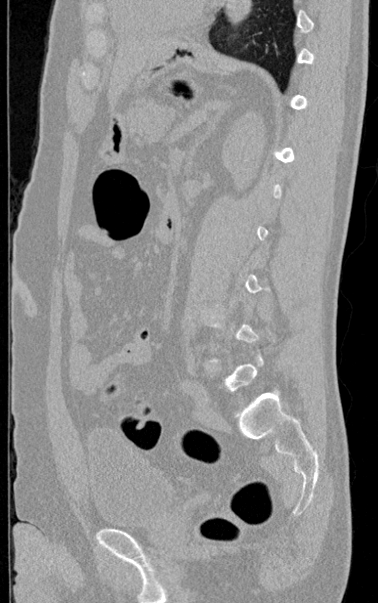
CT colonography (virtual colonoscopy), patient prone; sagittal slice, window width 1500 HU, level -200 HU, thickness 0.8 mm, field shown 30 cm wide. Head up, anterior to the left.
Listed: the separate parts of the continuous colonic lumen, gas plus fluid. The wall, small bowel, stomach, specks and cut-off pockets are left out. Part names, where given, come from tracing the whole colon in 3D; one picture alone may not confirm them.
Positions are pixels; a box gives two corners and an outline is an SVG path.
The plane lies 3 cm left of the midline. Colon lumen: 6 pieces.
Transverse colon at x1=93 y1=170 x2=149 y2=240: 4.1 cm wide, filled with gas. Sigmoid colon at outline M126 420L128 422L137 421L134 426L136 430H141L144 428L147 422L158 423L160 430L155 443L149 448H143L136 444L125 434L123 430L122 424Z: 1.6 cm wide, filled with gas. Descending colon running into the splenic flexure at x1=174 y1=83 x2=189 y2=97: 0.6 cm wide, gas only. Rectosigmoid region at x1=183 y1=431 x2=219 y2=462: 2.1 cm wide, filled with gas. Rectum at x1=201 y1=519 x2=237 y2=540: 1.7 cm wide, no fluid. Rectum at x1=231 y1=483 x2=270 y2=523: 2.8 cm wide, gas only.